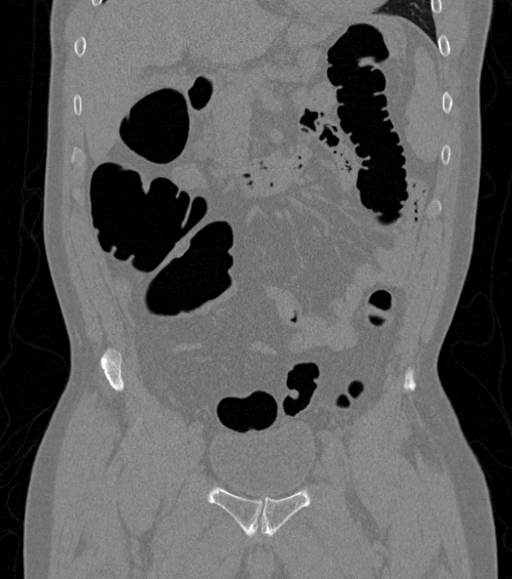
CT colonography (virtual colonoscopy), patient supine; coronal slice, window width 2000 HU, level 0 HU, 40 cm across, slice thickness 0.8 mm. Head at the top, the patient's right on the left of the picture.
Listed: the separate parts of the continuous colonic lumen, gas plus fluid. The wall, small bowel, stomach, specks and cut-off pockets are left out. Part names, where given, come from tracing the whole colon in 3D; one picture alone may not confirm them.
Boxes give (left top right bottom), outlines (x y x y ...) and points (x y), in pixels.
The open lumen of the colon shows in 9 places.
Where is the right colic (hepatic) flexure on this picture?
On the patient's right, (120 89 188 162), 4.7 cm wide, no fluid.
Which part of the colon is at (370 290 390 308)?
Sigmoid-descending junction, 1.3 cm wide, gas only.
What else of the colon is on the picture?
Ascending colon near the cecum, on the patient's right, outline (105 163 136 172 145 195 151 182 160 177 175 185 176 199 184 192 188 204 180 223 182 230 193 201 202 198 205 202 203 215 150 271 133 264 134 254 120 259 115 256 114 244 107 251 99 241 90 192 95 170), 5.0 cm wide, gas-filled, no fluid.
Cecum, on the patient's right, outline (217 221 226 222 232 236 226 251 232 260 226 271 229 285 189 310 176 314 151 311 147 293 153 280 173 259 188 250 198 232), 4.0 cm wide, gas-filled, no fluid.
Sigmoid colon, near the midline, (217 391 276 431), 2.7 cm wide, gas only.
Sigmoid colon, on the patient's left, outline (309 363 316 366 318 374 316 377 312 378 315 387 308 403 293 415 286 413 284 409 284 401 286 398 289 397 296 400 300 395 296 388 290 388 287 385 288 373 297 365), 1.8 cm wide, no fluid.
Descending colon running into the splenic flexure, on the patient's left, outline (364 24 380 33 387 55 360 56 356 64 382 74 384 87 372 94 384 95 382 120 391 123 404 158 407 196 390 221 361 200 358 173 369 169 362 163 371 156 359 156 360 143 341 126 338 108 344 102 337 90 343 86 333 84 327 71 333 66 329 49 350 27), 3.5 cm wide, no fluid.
Sigmoid colon, on the patient's left, (338 396 348 406), 0.6 cm wide, no fluid.
Sigmoid colon, on the patient's left, (349 382 362 397), 0.8 cm wide, gas only.